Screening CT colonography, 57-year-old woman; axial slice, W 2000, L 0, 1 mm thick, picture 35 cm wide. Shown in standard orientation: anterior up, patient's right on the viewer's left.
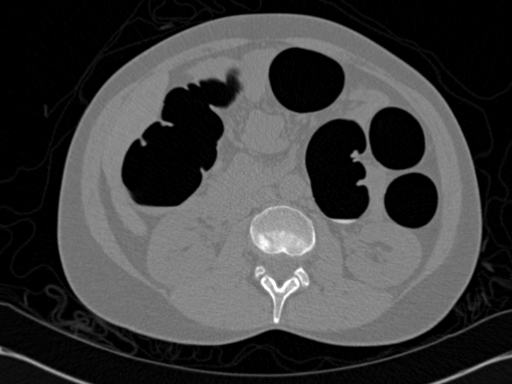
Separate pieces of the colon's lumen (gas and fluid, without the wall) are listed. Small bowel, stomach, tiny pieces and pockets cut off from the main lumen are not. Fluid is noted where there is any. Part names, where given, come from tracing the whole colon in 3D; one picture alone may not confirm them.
Pixels: a box is [left, top, right, bottom], an outline [x, y, x, y, ...], a point [x, y].
Patient supine: fluid settles along the back wall.
The slice lies about 6 cm above the top of the iliac crests. The open lumen of the colon shows in 5 places.
1. Hepatic flexure running into the ascending colon, on the patient's right: outline [232, 77, 237, 90, 230, 101, 226, 105, 208, 104, 222, 124, 213, 163, 207, 169, 199, 167, 199, 184, 181, 202, 159, 213, 145, 211, 144, 204, 134, 199, 122, 177, 131, 145, 139, 140, 144, 147, 147, 142, 143, 134, 156, 122, 163, 127, 174, 125, 162, 118, 170, 91, 188, 90, 189, 84, 200, 87, 200, 82, 210, 80, 226, 85]; 4.6 cm wide; a little fluid, not tagged, about 50 HU, up to 6 mm deep, fluid at [142, 205, 169, 213].
2. Transverse colon, near the midline: [269, 48, 343, 112]; 4.2 cm wide.
3. Sigmoid colon, on the patient's left: [306, 119, 368, 221]; 3.2 cm wide; gas-filled; some tagged residue lies along the wall.
4. Transverse colon, on the patient's left: [370, 108, 424, 168]; 3.6 cm wide.
5. Descending colon, on the patient's left: [385, 173, 436, 227]; 3.5 cm wide.
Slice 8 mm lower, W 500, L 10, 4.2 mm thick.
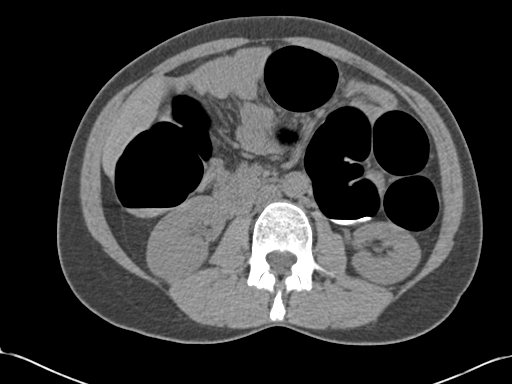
5 separate pieces of colon lumen.
1. Hepatic flexure running into the ascending colon, on the patient's right: outline [181, 100, 189, 100, 195, 106, 208, 141, 206, 156, 194, 149, 201, 163, 200, 178, 180, 202, 168, 209, 143, 216, 133, 214, 117, 191, 119, 161, 128, 146, 146, 131, 159, 142, 162, 139, 153, 128, 161, 123, 184, 129, 186, 125, 177, 113]; 4.8 cm wide; 5% of it is fluid, untagged (70 HU), up to 8 mm deep, fluid at [128, 206, 168, 216].
2. Transverse colon, near the midline: [265, 47, 336, 110]; 4.2 cm wide.
3. Sigmoid colon, on the patient's left: [305, 109, 377, 222]; 3.1 cm wide; under 5% fluid, tagged bright, near 330 HU, up to 5 mm deep, fluid at [349, 215, 368, 222].
4. Transverse colon, on the patient's left: [375, 112, 427, 173]; 3.6 cm wide.
5. Descending colon, on the patient's left: [385, 177, 437, 229]; 3.4 cm wide.
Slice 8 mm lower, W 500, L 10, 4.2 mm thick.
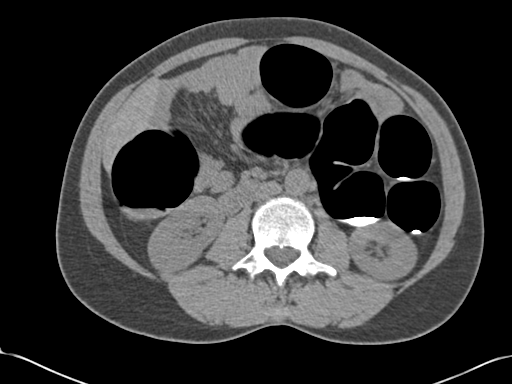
The open lumen of the colon shows in 6 places.
1. Hepatic flexure running into the ascending colon, on the patient's right: [113, 131, 196, 214]; 4.5 cm wide; under 5% fluid, up to 6 mm deep, fluid at [150, 206, 164, 214].
2. Sigmoid colon, near the midline: [246, 115, 316, 156]; 2.8 cm wide.
3. Transverse colon, near the midline: [261, 45, 331, 104]; 3.9 cm wide.
4. Sigmoid colon, on the patient's left: outline [354, 101, 366, 105, 375, 121, 371, 152, 360, 163, 332, 159, 332, 166, 349, 170, 329, 191, 335, 192, 357, 173, 376, 176, 381, 183, 383, 210, 376, 220, 364, 225, 335, 217, 327, 210, 311, 162, 323, 141, 326, 119]; 3.4 cm wide; 5% of it is fluid, tagged bright, near 1200 HU, up to 7 mm deep, fluid at [345, 216, 376, 225].
5. Transverse colon, on the patient's left: [379, 117, 430, 179]; 3.3 cm wide.
6. Descending colon, on the patient's left: [388, 182, 438, 230]; 3.1 cm wide; gas, with bright residue at its wall.